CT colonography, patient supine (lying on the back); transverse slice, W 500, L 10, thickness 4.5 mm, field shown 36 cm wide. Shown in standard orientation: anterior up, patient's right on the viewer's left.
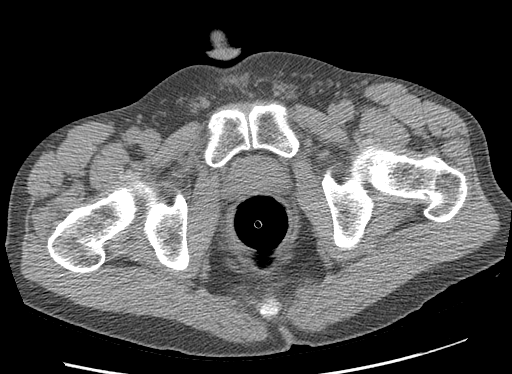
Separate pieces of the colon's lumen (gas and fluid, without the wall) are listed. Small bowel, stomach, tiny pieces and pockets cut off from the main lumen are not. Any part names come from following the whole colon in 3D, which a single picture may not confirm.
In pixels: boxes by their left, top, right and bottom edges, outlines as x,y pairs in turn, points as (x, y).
The slice lies about 16 cm below the iliac crests. One piece of colon lumen.
1. Rectum, near the midline: (l=235, t=197, r=286, b=249); 3.5 cm wide; no fluid.